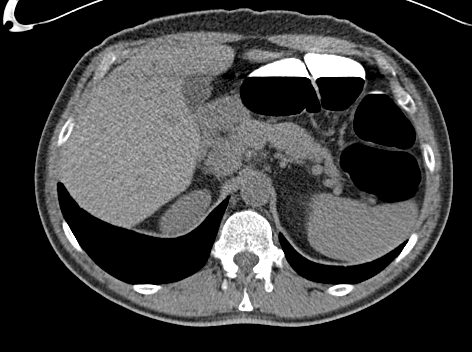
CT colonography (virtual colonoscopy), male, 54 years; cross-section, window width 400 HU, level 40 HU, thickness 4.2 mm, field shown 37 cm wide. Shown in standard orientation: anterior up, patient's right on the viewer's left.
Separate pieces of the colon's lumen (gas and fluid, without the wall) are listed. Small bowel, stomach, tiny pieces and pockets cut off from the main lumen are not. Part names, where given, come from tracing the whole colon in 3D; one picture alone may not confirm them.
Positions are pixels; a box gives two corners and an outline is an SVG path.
Patient prone: fluid settles along the anterior wall.
Height: about 15 cm above the top of the iliac crests. The open lumen of the colon shows in 4 places.
| Part | Side | Place | Width | Content |
| --- | --- | --- | --- | --- |
| colon | on the patient's left | x1=242 y1=54 x2=318 y2=114 | 4.2 cm | about 30% fluid, contrast-tagged, about 690 HU, up to 20 mm deep, fluid at x1=250 y1=54 x2=311 y2=79 |
| colon | on the patient's left | x1=315 y1=55 x2=363 y2=109 | 3.4 cm | fluid fills about 50%, tagged bright, near 770 HU, up to 20 mm deep, fluid at x1=315 y1=55 x2=363 y2=79 |
| colon | on the patient's left | x1=342 y1=146 x2=419 y2=199 | 3.5 cm | gas only |
| colon | on the patient's left | x1=355 y1=95 x2=413 y2=147 | 3.4 cm | no fluid |